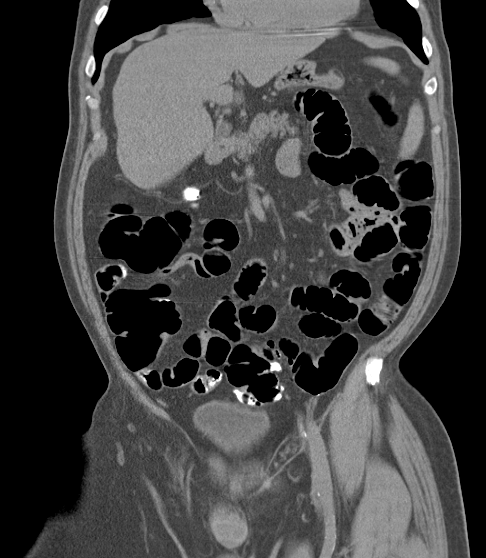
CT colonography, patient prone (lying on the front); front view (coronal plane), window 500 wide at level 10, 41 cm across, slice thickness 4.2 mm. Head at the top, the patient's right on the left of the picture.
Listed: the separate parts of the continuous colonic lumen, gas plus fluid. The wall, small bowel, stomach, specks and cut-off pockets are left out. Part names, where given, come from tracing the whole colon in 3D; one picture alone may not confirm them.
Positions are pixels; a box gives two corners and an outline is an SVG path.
The open lumen of the colon shows in 7 places.
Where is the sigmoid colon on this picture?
Near the midline, outline M241 347L269 365L268 367L261 366V370L258 369L255 371V375L260 378L270 374L276 380L269 387L276 392L271 397L260 400L254 389L249 388L251 387L248 382L237 386L229 380L226 368L229 369L234 366L247 368L258 360L254 357L251 360L245 359L231 362L229 358L233 351Z, 1.5 cm wide, gas-filled; some tagged residue lies along the wall; on the patient's left, x1=284 y1=342 x2=296 y2=355, 0.6 cm wide, gas-filled, no fluid; sigmoid colon near the descending colon, on the patient's left, outline M344 335L350 336L354 340L356 348L341 369L335 383L331 387L319 390L316 393L302 387L298 383L297 377L305 362L308 360L315 369H318L320 360L329 357L327 350Z, 2.0 cm wide, gas-filled, no fluid.
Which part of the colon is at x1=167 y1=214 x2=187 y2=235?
Transverse colon near the hepatic flexure, 1.1 cm wide, gas-filled, no fluid.
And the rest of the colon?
Transverse colon, on the patient's right, x1=102 y1=216 x2=179 y2=271, 3.0 cm wide, no fluid.
Cecum, on the patient's right, outline M158 286L166 288V294L147 295L144 299L152 303H172L171 309L177 313L179 326L173 332L161 330L157 334L159 342L151 358L142 366L132 369L123 360L116 342L118 337L128 338L130 330H113L108 316L114 313L112 309L117 303H107L118 291L149 292Z, 3.1 cm wide, gas-filled, no fluid.
Descending colon, on the patient's left, x1=403 y1=164 x2=431 y2=198, 2.3 cm wide, gas only.